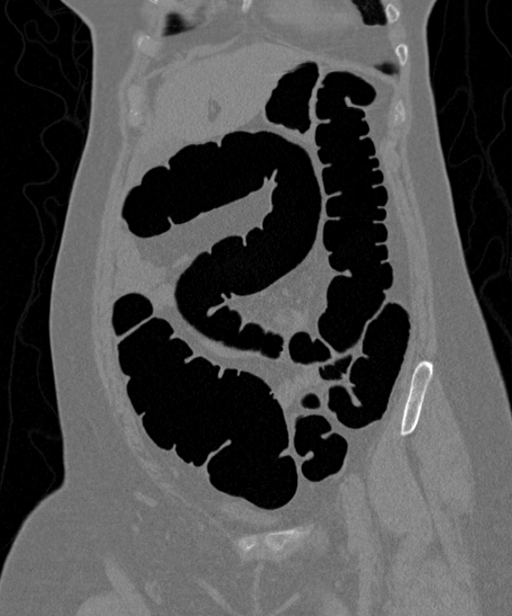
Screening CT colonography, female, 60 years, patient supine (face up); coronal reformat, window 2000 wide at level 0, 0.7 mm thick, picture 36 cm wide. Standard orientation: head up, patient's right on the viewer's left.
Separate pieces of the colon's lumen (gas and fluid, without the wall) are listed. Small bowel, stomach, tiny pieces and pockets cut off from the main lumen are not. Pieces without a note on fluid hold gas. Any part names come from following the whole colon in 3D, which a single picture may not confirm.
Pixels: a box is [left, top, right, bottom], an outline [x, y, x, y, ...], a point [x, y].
8 separate pieces of colon lumen.
1. Colonic loop, on the patient's right: [113, 294, 152, 335]; 2.2 cm wide.
2. Colonic loop, on the patient's right: outline [153, 318, 169, 324, 169, 340, 177, 338, 191, 350, 183, 359, 184, 364, 201, 357, 219, 367, 218, 378, 226, 369, 236, 369, 237, 376, 248, 373, 268, 387, 268, 393, 281, 409, 287, 432, 287, 446, 277, 457, 289, 456, 295, 466, 296, 487, 285, 504, 265, 508, 215, 487, 208, 464, 231, 444, 230, 438, 195, 465, 177, 453, 175, 443, 170, 448, 161, 447, 147, 433, 143, 425, 146, 412, 138, 413, 128, 394, 131, 376, 122, 370, 118, 345]; 5.8 cm wide.
3. Colonic loop, on the patient's right: outline [235, 132, 272, 133, 297, 145, 307, 154, 320, 196, 314, 239, 299, 263, 259, 291, 230, 291, 229, 297, 221, 292, 223, 301, 205, 313, 208, 318, 227, 306, 239, 315, 241, 331, 249, 323, 276, 334, 282, 342, 275, 357, 205, 335, 180, 311, 176, 291, 201, 253, 210, 255, 213, 245, 229, 236, 239, 236, 245, 247, 250, 231, 264, 229, 273, 210, 277, 168, 260, 187, 189, 220, 175, 223, 168, 215, 169, 228, 157, 234, 134, 233, 123, 216, 126, 198, 148, 171, 169, 170, 170, 159, 189, 145, 212, 142, 220, 148]; 4.6 cm wide; almost all gas.
4. Colonic loop, on the patient's left: [289, 332, 329, 363]; 1.8 cm wide.
5. Colonic loop, on the patient's left: [294, 416, 346, 480]; 2.1 cm wide.
6. Colonic loop, on the patient's left: [303, 394, 318, 408]; 0.9 cm wide.
7. Colonic loop, on the patient's left: [316, 72, 392, 351]; 3.4 cm wide.
8. Colonic loop, on the patient's left: outline [389, 303, 405, 311, 409, 324, 399, 370, 380, 418, 360, 427, 350, 427, 329, 407, 330, 389, 343, 387, 353, 406, 362, 406, 353, 390, 356, 385, 350, 380, 351, 368, 358, 358, 369, 357, 363, 351, 368, 325]; 3.0 cm wide.